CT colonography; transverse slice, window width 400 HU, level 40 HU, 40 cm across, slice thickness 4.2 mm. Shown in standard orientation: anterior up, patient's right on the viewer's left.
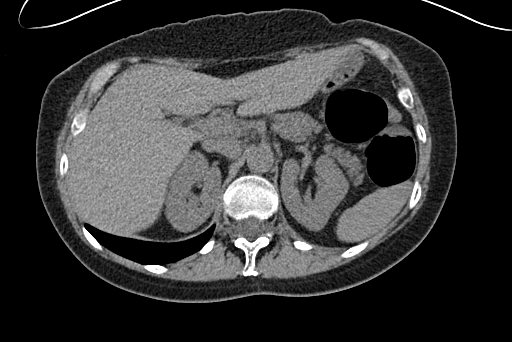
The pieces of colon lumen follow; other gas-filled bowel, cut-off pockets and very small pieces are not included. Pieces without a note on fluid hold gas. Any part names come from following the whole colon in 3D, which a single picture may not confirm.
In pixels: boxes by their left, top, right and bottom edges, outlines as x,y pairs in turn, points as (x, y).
Patient prone: fluid settles along the front wall.
Height: about 12 cm above the iliac crests. The open lumen of the colon shows in 2 places.
1. Transverse colon, on the patient's left: (l=327, t=91, r=386, b=140); 3.6 cm wide.
2. Descending colon, on the patient's left: (l=368, t=125, r=414, b=182); 2.8 cm wide; 15% of it is fluid, untagged (10 HU), up to 11 mm deep, fluid at (l=379, t=125, r=410, b=138).
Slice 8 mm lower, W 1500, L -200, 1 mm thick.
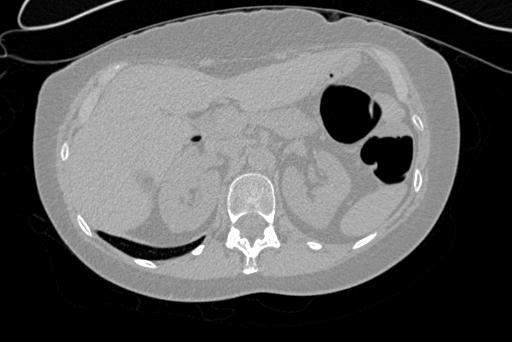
2 separate pieces of colon lumen.
1. Transverse colon, on the patient's left: (l=320, t=86, r=380, b=142); 3.6 cm wide.
2. Descending colon, on the patient's left: (l=361, t=124, r=412, b=183); 3.2 cm wide; 20% of it is fluid, untagged (10 HU), up to 12 mm deep, fluid at (l=375, t=124, r=410, b=138).
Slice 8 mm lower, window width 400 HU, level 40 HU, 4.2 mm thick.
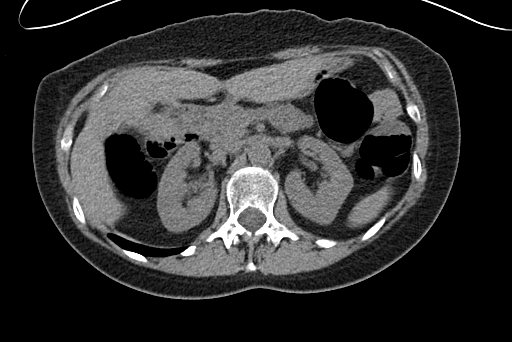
The open lumen of the colon shows in 4 places.
1. Right colic (hepatic) flexure, on the patient's right: outline (118,137,126,137,133,141,136,146,136,150,126,153,125,157,135,154,140,154,142,157,139,161,128,166,127,171,142,163,146,163,149,166,150,169,146,175,151,174,154,177,153,186,149,191,144,193,132,191,126,187,115,173,110,155,110,143); 1.8 cm wide.
2. Transverse colon, on the patient's left: (l=315, t=80, r=371, b=140); 3.9 cm wide.
3. Descending colon, on the patient's left: (l=361, t=123, r=409, b=163); 2.4 cm wide; fluid fills about 30%, untagged (20 HU), up to 13 mm deep, fluid at (l=368, t=123, r=409, b=139).
4. Descending colon, on the patient's left: (l=388, t=160, r=406, b=174); 0.6 cm wide.